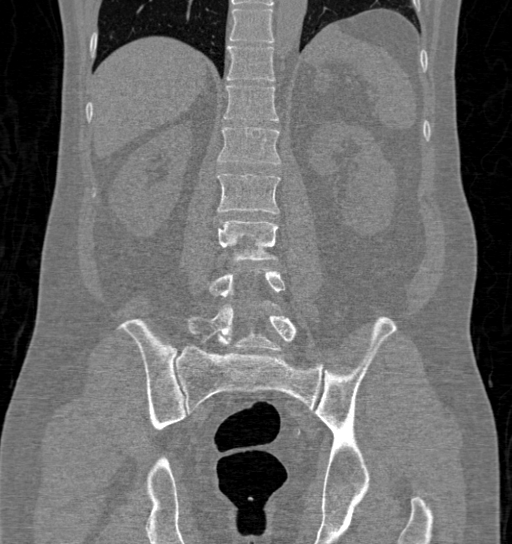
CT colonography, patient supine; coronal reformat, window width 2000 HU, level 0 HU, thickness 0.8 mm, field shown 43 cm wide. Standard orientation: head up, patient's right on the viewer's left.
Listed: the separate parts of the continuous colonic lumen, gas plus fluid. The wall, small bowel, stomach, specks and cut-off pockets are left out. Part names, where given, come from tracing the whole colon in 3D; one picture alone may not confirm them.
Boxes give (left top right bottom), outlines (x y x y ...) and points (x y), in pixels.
Colon lumen: 2 pieces.
| Part | Side | Place | Width | Content |
| --- | --- | --- | --- | --- |
| upper rectum or lowest sigmoid colon | near the midline | (215 402 279 451) | 3.1 cm | gas only |
| rectum | near the midline | outline (253 451 275 457 283 466 286 478 264 502 261 509 264 529 260 533 242 533 237 525 239 508 220 489 217 465 222 457) | 4.4 cm | no fluid |